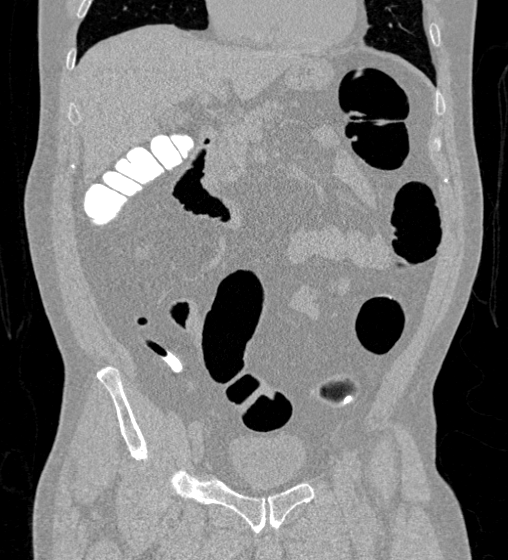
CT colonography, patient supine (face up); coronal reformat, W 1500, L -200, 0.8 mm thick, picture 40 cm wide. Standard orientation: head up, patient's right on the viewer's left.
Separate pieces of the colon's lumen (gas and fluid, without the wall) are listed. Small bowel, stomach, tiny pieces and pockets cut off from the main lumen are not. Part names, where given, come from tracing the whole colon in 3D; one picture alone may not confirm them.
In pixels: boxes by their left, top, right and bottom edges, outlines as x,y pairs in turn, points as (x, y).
Colon lumen: 10 pieces.
1. Ascending colon, on the patient's right: outline (160,134,183,134,191,138,192,146,187,156,171,169,164,169,142,183,132,196,126,196,113,219,103,225,93,224,84,210,87,190,93,184,105,184,102,176,116,171,115,163,125,158,134,147,149,148,152,138); 2.8 cm wide; filled with fluid, contrast-tagged, about 1060 HU.
2. Cecum, on the patient's right: (l=169, t=356, r=182, b=372); 0.7 cm wide; filled with fluid, contrast-tagged, about 1330 HU.
3. Sigmoid colon, near the midline: (l=202, t=270, r=262, b=382); 3.7 cm wide; gas only.
4. Sigmoid colon, near the midline: outline (245,375,249,375,255,379,258,385,240,402,231,400,227,395,227,389); 1.4 cm wide; gas only.
5. Upper rectum or lowest sigmoid colon, near the midline: (l=243, t=392, r=291, b=431); 2.5 cm wide; gas only.
6. Sigmoid colon, on the patient's left: (l=323, t=378, r=354, b=404); 1.9 cm wide; both gas and fluid.
7. Descending colon, on the patient's left: (l=339, t=69, r=408, b=119); 3.5 cm wide; no fluid.
8. Descending colon, on the patient's left: (l=346, t=121, r=408, b=169); 3.4 cm wide; no fluid.
9. Junction of the sigmoid and descending colon, on the patient's left: (l=356, t=297, r=404, b=353); 3.6 cm wide; gas only.
10. Descending colon, on the patient's left: (l=391, t=182, r=441, b=263); 3.4 cm wide; filled with gas.